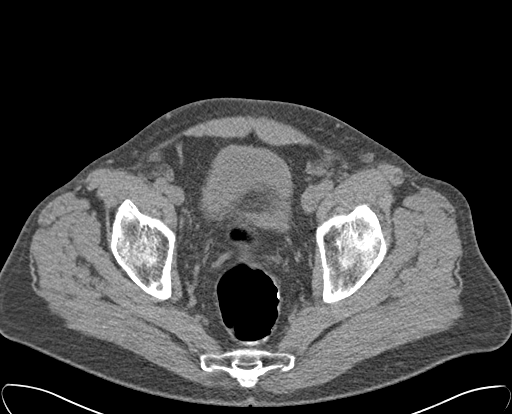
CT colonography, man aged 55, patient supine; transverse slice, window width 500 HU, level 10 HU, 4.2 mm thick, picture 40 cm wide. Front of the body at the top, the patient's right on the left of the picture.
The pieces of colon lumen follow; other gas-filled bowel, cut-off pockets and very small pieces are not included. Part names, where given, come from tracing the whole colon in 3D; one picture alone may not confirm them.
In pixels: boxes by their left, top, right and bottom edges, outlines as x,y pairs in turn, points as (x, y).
Level: about 12 cm below the iliac crests. Colon lumen: one piece.
| Part | Side | Place | Width | Content |
| --- | --- | --- | --- | --- |
| rectum near the sigmoid colon | near the midline | (l=218, t=267, r=277, b=339) | 4.2 cm | gas, with bright residue at its wall |
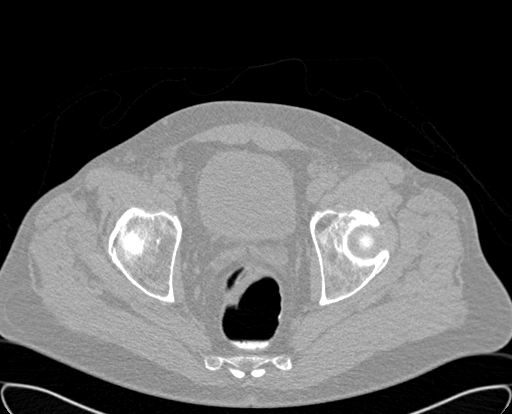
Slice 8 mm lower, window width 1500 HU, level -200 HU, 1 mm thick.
One piece of colon lumen.
| Part | Side | Place | Width | Content |
| --- | --- | --- | --- | --- |
| rectum | near the midline | (l=223, t=278, r=280, b=348) | 3.4 cm | 10% of it is fluid, contrast-tagged, about 520 HU, up to 8 mm deep, fluid at (l=231, t=339, r=268, b=348) |
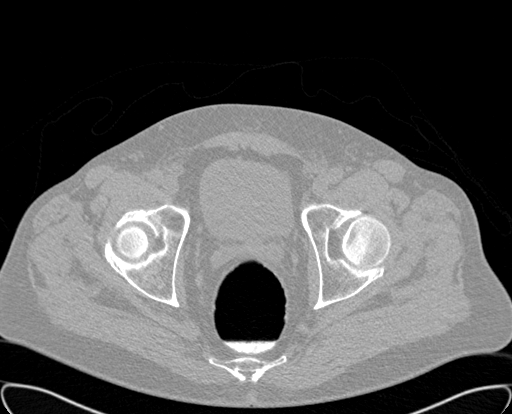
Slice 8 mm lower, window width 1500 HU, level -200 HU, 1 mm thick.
The open lumen of the colon shows in one place.
| Part | Side | Place | Width | Content |
| --- | --- | --- | --- | --- |
| rectum | near the midline | (l=215, t=262, r=285, b=353) | 5.3 cm | 10% of it is fluid, tagged bright, near 640 HU, up to 12 mm deep, fluid at (l=222, t=339, r=276, b=353) |